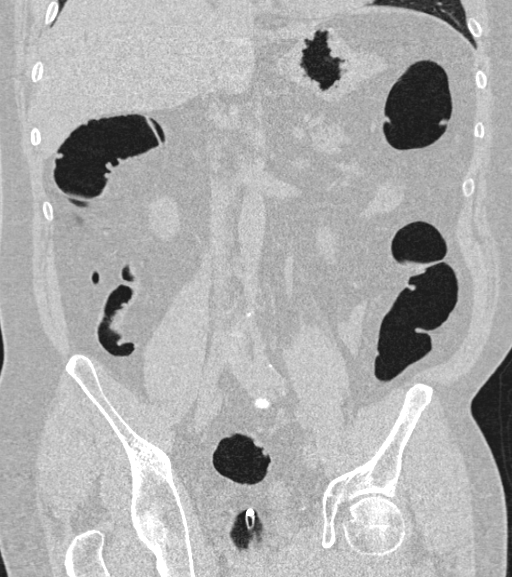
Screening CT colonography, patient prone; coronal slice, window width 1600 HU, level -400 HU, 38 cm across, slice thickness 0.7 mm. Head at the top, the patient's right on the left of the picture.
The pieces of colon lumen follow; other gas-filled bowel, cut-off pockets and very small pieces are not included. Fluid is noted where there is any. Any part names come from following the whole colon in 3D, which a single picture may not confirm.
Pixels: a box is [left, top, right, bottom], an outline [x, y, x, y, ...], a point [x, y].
Colon lumen: 6 pieces.
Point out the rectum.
Near the midline, outline [245, 510, 244, 523, 247, 529, 246, 531, 250, 536, 243, 538, 244, 541, 247, 540, 245, 545, 246, 547, 243, 547, 244, 546, 242, 544, 236, 543, 236, 537, 232, 536, 232, 532, 234, 530, 233, 528, 236, 526, 235, 523, 237, 522, 238, 515], 1.0 cm wide.
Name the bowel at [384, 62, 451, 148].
Descending colon running into the splenic flexure, 4.2 cm wide.
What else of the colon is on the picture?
Right colic (hepatic) flexure running into the ascending colon, on the patient's right, outline [134, 115, 143, 117, 156, 145, 135, 155, 117, 157, 114, 165, 107, 161, 104, 166, 109, 172, 102, 175, 104, 185, 97, 195, 65, 191, 58, 185, 56, 160, 64, 156, 58, 151, 75, 130, 92, 120], 3.3 cm wide.
Rectosigmoid region, near the midline, [213, 434, 269, 483], 3.2 cm wide.
Descending colon near the sigmoid colon, on the patient's left, outline [440, 263, 454, 274, 456, 300, 439, 325, 432, 329, 414, 328, 415, 333, 429, 336, 430, 349, 391, 378, 377, 377, 375, 366, 384, 318, 405, 289, 411, 292, 416, 289, 414, 283, 409, 283, 410, 278], 3.1 cm wide.
Descending colon, on the patient's left, [392, 222, 445, 262], 2.8 cm wide.